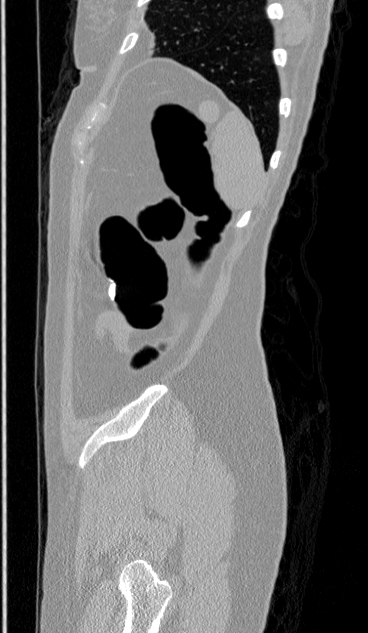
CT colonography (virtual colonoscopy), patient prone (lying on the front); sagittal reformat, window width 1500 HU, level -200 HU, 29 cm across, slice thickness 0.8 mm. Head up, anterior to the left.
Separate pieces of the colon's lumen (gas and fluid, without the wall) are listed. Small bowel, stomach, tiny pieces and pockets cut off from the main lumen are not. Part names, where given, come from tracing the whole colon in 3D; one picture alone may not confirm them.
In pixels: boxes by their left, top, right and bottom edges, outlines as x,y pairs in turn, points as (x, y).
The plane lies 11 cm left of the midline. 4 separate pieces of colon lumen.
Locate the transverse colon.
(l=100, t=216, r=167, b=328), 4.2 cm wide, under 5% fluid, tagged (1540 HU), up to 6 mm deep, fluid at (l=109, t=283, r=116, b=299); (l=138, t=199, r=184, b=240), 2.6 cm wide, filled with gas.
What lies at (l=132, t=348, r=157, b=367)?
Descending colon near the sigmoid colon, 1.0 cm wide, filled with gas.
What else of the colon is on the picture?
Descending colon running into the left colic (splenic) flexure, outline (169,104,183,108,204,126,206,139,202,145,209,156,212,185,230,211,218,241,199,261,190,257,189,249,202,238,196,232,197,223,207,221,209,216,194,214,167,184,152,131,156,110), 3.8 cm wide, gas-filled, no fluid.